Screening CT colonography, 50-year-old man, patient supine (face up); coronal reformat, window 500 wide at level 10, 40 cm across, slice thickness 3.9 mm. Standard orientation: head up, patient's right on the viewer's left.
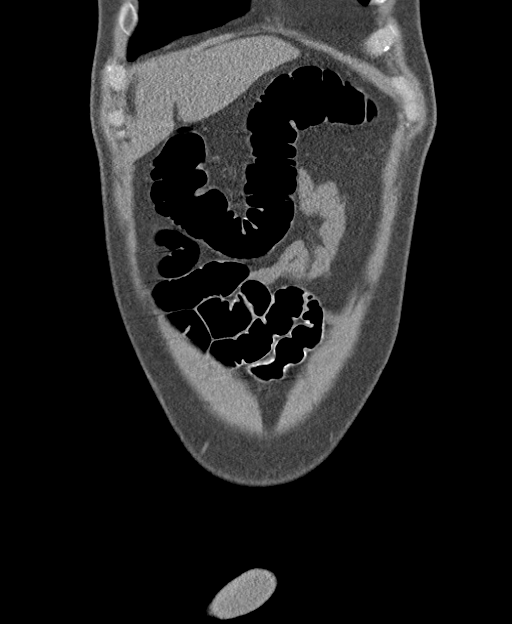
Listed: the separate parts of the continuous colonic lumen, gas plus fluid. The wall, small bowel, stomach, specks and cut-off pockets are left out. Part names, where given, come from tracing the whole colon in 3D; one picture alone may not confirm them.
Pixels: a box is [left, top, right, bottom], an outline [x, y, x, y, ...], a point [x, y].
The open lumen of the colon shows in one place.
1. Transverse colon near the hepatic flexure, across the midline: outline [302, 68, 319, 70, 321, 82, 330, 72, 342, 87, 358, 92, 363, 117, 351, 122, 324, 114, 302, 128, 287, 119, 295, 135, 281, 141, 294, 154, 280, 157, 293, 162, 285, 165, 295, 170, 295, 184, 279, 199, 292, 205, 292, 214, 278, 240, 256, 255, 230, 255, 157, 210, 167, 200, 152, 198, 154, 183, 164, 180, 152, 176, 155, 161, 170, 140, 198, 136, 203, 156, 192, 170, 202, 171, 205, 180, 191, 197, 218, 192, 226, 203, 222, 218, 228, 213, 238, 218, 243, 236, 248, 233, 244, 220, 258, 231, 248, 211, 265, 208, 251, 205, 247, 200, 255, 194, 246, 191, 248, 169, 259, 158, 250, 115, 278, 77, 294, 82, 293, 73]; 3.5 cm wide; filled with gas.